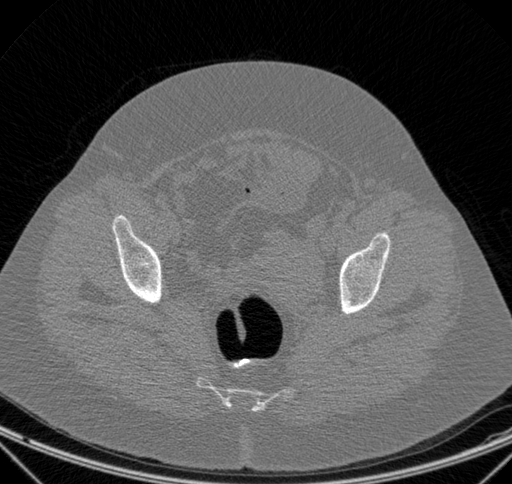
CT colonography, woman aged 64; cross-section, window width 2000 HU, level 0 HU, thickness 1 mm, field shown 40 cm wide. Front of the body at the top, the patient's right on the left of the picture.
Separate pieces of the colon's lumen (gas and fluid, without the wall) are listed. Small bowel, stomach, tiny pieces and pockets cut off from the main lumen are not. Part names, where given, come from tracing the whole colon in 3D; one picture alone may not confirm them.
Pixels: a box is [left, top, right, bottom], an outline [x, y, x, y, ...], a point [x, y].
The fluid lies against the back wall of the bowel, so the patient is supine (lying on the back).
The slice lies about 10 cm below the iliac crests. The open lumen of the colon shows in one place.
1. Loop of colon, near the midline: [216, 298, 281, 367]; 2.6 cm wide; fluid fills about 10%, tagged bright, near 380 HU, up to 9 mm deep, fluid at [227, 356, 270, 367].
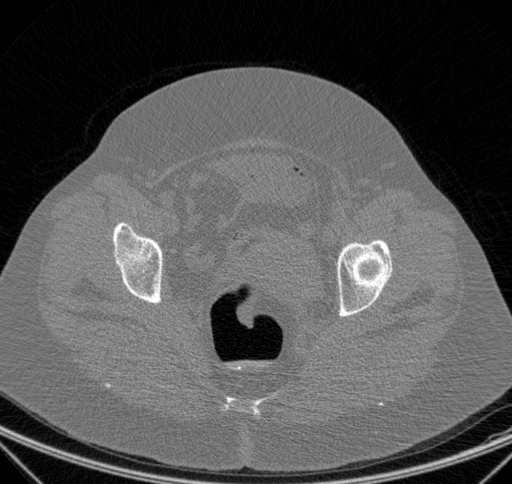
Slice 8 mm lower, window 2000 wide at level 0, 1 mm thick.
The open lumen of the colon shows in one place.
1. Loop of colon, near the midline: outline [241, 289, 245, 289, 242, 290, 246, 294, 243, 299, 235, 300, 235, 319, 249, 330, 254, 327, 255, 318, 268, 317, 281, 330, 280, 349, 267, 366, 247, 366, 238, 370, 229, 368, 221, 363, 222, 359, 215, 348, 211, 317, 213, 305, 226, 294, 240, 297]; 3.1 cm wide; fluid fills about 10%, near 200 HU, up to 10 mm deep, fluid at [221, 358, 273, 370].
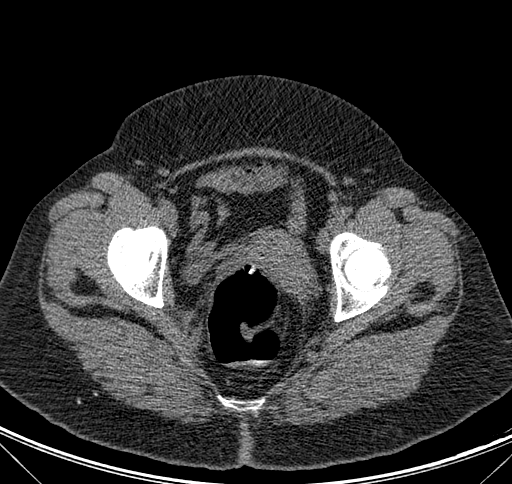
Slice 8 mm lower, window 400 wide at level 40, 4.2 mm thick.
Colon lumen: one piece.
1. Loop of colon, near the midline: outline [241, 271, 246, 279, 254, 277, 256, 272, 271, 292, 272, 301, 262, 316, 253, 321, 243, 316, 236, 326, 241, 346, 248, 350, 254, 348, 257, 337, 272, 335, 275, 338, 274, 353, 263, 364, 241, 359, 238, 364, 227, 365, 217, 357, 219, 355, 213, 347, 210, 318, 216, 308, 216, 293]; 3.0 cm wide; fluid fills about 5%, near 140 HU, up to 5 mm deep, fluid at [247, 358, 268, 364] and [225, 360, 240, 365].